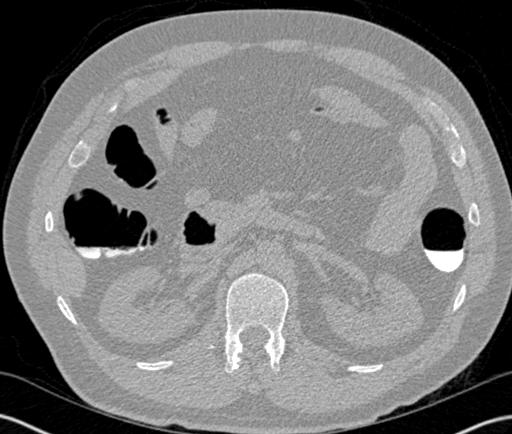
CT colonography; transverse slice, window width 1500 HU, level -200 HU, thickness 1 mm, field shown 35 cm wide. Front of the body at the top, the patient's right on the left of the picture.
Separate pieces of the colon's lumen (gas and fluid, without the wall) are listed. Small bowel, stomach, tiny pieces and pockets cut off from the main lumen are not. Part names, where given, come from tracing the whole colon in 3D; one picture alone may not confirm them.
Positions are pixels; a box gives two corners and an outline is an SVG path.
The fluid lies against the back wall of the bowel, so the patient is supine (face up).
Level: about 11 cm above the top of the iliac crests. Colon lumen: 3 pieces.
1. Ascending colon near the right colic (hepatic) flexure, on the patient's right: x1=64 y1=189 x2=146 y2=258; 3.4 cm wide; fluid fills about 15%, tagged bright, near 390 HU, up to 10 mm deep, fluid at x1=77 y1=244 x2=145 y2=258.
2. Transverse colon near the right colic (hepatic) flexure, on the patient's right: outline M123 125L134 132L142 153L154 168L153 176L140 186L130 185L123 177L119 176L115 172L117 164L108 162L106 156L112 132Z; 2.2 cm wide; gas only.
3. Descending colon, on the patient's left: x1=422 y1=209 x2=464 y2=271; 2.8 cm wide; 30% of it is fluid, tagged bright, near 1000 HU, up to 17 mm deep, fluid at x1=425 y1=248 x2=462 y2=271.